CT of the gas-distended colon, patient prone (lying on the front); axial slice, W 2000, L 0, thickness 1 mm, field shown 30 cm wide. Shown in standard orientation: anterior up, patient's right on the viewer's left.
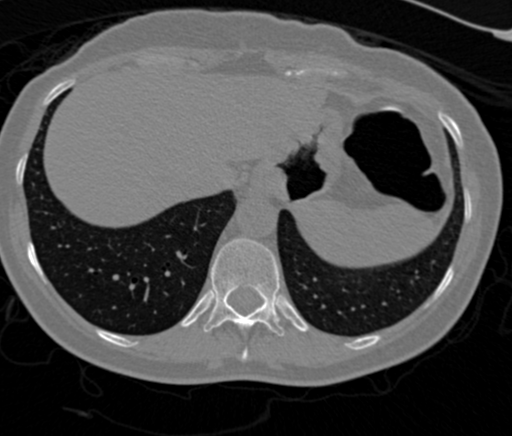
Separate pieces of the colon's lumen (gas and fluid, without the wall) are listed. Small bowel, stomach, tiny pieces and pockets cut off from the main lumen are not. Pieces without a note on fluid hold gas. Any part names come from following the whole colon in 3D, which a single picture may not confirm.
Pixels: a box is [left, top, right, bottom], an outline [x, y, x, y, ...], a point [x, y].
The slice lies about 16 cm above the iliac crests. Colon lumen: one piece.
1. Splenic flexure, on the patient's left: outline [384, 106, 397, 107, 398, 114, 416, 127, 430, 161, 420, 174, 436, 177, 444, 196, 439, 208, 421, 209, 399, 196, 380, 191, 345, 150, 345, 141, 353, 133, 356, 121, 378, 113]; 4.0 cm wide; under 5% fluid, contrast-tagged, about 320 HU, up to 5 mm deep, fluid at [379, 106, 400, 113].